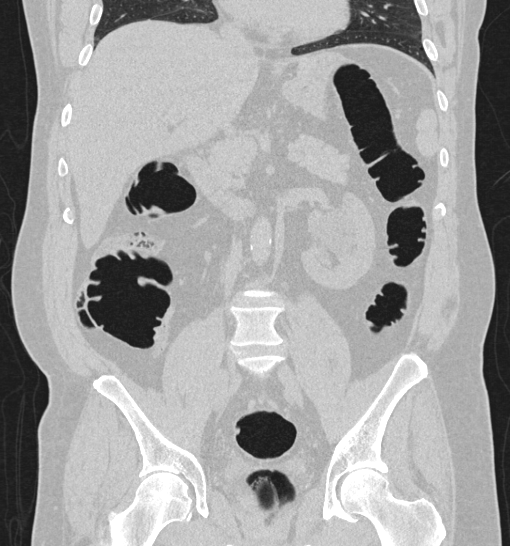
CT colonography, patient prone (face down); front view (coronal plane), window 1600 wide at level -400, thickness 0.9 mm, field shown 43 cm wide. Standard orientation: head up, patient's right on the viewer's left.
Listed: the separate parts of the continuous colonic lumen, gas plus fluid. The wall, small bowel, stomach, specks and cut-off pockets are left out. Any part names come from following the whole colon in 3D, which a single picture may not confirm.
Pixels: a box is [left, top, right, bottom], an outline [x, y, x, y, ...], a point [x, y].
8 separate pieces of colon lumen.
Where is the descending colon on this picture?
Descending colon running into the splenic flexure, on the patient's left, outline [348, 65, 369, 74, 367, 78, 378, 89, 388, 111, 395, 145, 416, 162, 412, 168, 418, 167, 423, 172, 423, 178, 416, 181, 420, 184, 396, 200, 384, 197, 376, 183, 380, 177, 374, 178, 368, 171, 389, 152, 366, 163, 360, 154, 365, 148, 359, 148, 354, 140, 351, 131, 354, 126, 345, 114, 334, 83, 337, 70], 3.5 cm wide, filled with gas; on the patient's left, outline [389, 283, 396, 284, 405, 290, 404, 306, 399, 308, 401, 313, 399, 318, 395, 318, 394, 321, 390, 320, 390, 324, 383, 324, 378, 331, 375, 331, 372, 328, 376, 325, 370, 319, 366, 318, 366, 313, 371, 305, 374, 306, 377, 304, 375, 301, 377, 295, 384, 295, 382, 289], 2.0 cm wide, filled with gas; on the patient's left, [387, 208, 425, 265], 2.9 cm wide, gas-filled, no fluid.
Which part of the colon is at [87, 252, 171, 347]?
Cecum, 4.7 cm wide, gas-filled, no fluid.
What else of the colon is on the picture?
Hepatic flexure, on the patient's right, [126, 163, 195, 213], 3.1 cm wide, gas-filled, no fluid.
Upper rectum or lowest sigmoid colon, near the midline, [236, 412, 295, 458], 3.9 cm wide, no fluid.
Rectum, outline [261, 471, 269, 471, 271, 473, 277, 472, 283, 475, 291, 485, 290, 487, 293, 491, 291, 493, 291, 497, 287, 497, 288, 496, 286, 494, 282, 495, 279, 498, 274, 484, 271, 480, 269, 482, 269, 477, 267, 475, 258, 475, 257, 480, 255, 478, 249, 483, 249, 477, 254, 473], 1.2 cm wide, no fluid.
Rectum, near the midline, [260, 484, 271, 502], 0.8 cm wide, gas only.